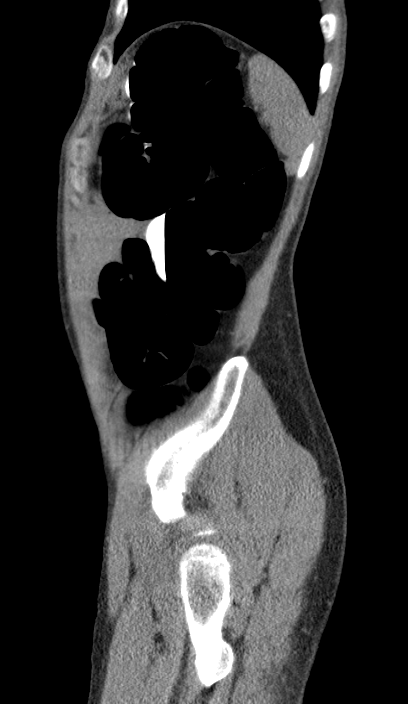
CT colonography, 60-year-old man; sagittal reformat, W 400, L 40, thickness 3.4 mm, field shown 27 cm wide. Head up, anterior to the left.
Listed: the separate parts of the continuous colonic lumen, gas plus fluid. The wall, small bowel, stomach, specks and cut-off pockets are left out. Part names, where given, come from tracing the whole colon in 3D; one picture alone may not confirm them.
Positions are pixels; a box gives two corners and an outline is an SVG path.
Position: prone, as the fluid layers on the front side.
The plane lies 12 cm left of the midline. The open lumen of the colon shows in 7 places.
Transverse colon at x1=102 y1=126 x2=125 y2=150: 0.6 cm wide, filled with gas. Splenic flexure running into the transverse colon at outline M184 27H198L210 33L223 49L236 55L234 65L222 73L214 75L210 62L204 67L206 75L196 102L202 129L196 140L205 149L207 171L195 190L180 202L151 216L136 217L131 206L126 208V215H121L112 209L105 196L104 158L135 136L141 148L137 156L151 164L153 156L147 149L155 146L144 140L145 130L137 128L129 113L130 106L140 105L141 101L128 97L126 79L133 69L141 68L137 57L153 37L169 30L182 36Z: 4.4 cm wide, a little fluid, contrast-tagged, about 240 HU, up to 5 mm deep, fluid at x1=126 y1=76 x2=132 y2=97. Junction of the sigmoid and descending colon at x1=137 y1=391 x2=167 y2=410: 1.1 cm wide, gas only. Descending colon at outline M276 167L283 174V188L268 227L245 248L203 249L208 257L221 254L226 258L222 266L239 273L238 292L211 306L162 278L147 241L153 220L194 204L200 192L213 181L240 185L246 191L253 176Z: 4.3 cm wide, fluid fills about 10%, tagged (840 HU), up to 14 mm deep, fluid at x1=147 y1=214 x2=167 y2=279. Descending colon running into the splenic flexure at outline M234 71L240 94L239 97L208 110V99L213 92L210 88L211 83L223 76L233 73Z: 1.6 cm wide, filled with gas. Descending colon near the splenic flexure at x1=209 y1=104 x2=238 y2=123: 0.5 cm wide, gas-filled, no fluid. Descending colon at x1=209 y1=110 x2=274 y2=180: 3.6 cm wide, gas-filled, no fluid.